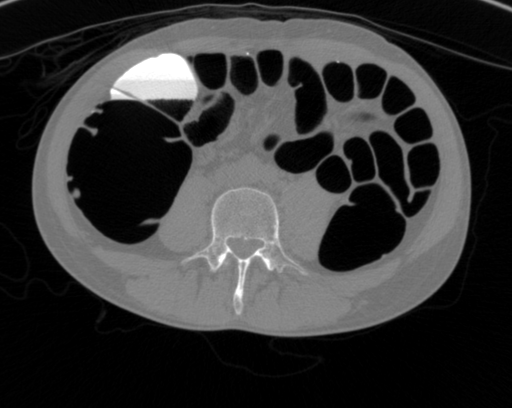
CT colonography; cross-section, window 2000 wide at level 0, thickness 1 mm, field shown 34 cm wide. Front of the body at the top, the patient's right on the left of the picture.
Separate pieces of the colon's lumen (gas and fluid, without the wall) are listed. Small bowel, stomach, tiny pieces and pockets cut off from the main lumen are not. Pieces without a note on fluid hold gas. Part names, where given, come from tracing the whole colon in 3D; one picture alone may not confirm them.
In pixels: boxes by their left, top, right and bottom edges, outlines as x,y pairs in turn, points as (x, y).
Patient prone: fluid settles along the front wall.
Level: about 1 cm above the iliac crests. The open lumen of the colon shows in 2 places.
Stretch from the ascending colon to the cecum, on the patient's right, at (l=67, t=53, r=195, b=242): 6.6 cm wide, about 20% fluid, contrast-tagged, about 1000 HU, up to 38 mm deep, fluid at (l=109, t=53, r=195, b=109). Descending colon near the sigmoid colon, on the patient's left, at (l=319, t=184, r=404, b=270): 3.9 cm wide.